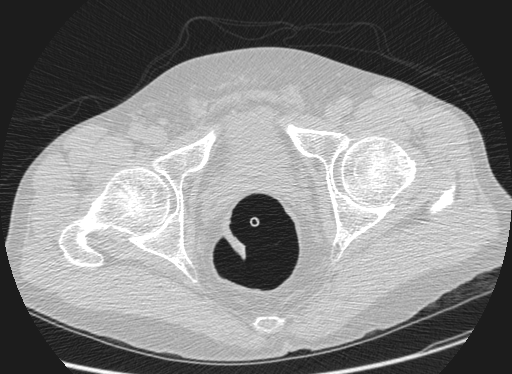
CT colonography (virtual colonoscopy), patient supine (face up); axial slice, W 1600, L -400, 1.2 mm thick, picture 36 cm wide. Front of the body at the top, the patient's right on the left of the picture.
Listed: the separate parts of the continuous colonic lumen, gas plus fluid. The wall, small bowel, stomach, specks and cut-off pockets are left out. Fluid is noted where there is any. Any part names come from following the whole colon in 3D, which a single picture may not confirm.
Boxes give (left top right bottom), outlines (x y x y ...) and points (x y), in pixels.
Height: about 14 cm below the iliac crests. Colon lumen: one piece.
Rectum, near the midline, at (214 194 298 289): 3.7 cm wide.